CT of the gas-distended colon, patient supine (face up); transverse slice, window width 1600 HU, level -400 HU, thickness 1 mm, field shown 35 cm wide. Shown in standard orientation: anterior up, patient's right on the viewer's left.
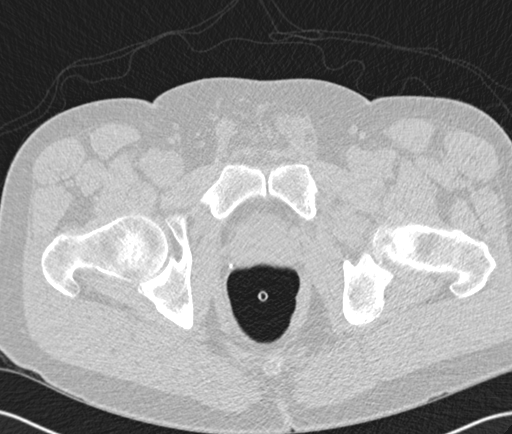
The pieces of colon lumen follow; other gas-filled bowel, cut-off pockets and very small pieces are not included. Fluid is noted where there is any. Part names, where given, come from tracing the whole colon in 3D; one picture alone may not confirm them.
Pixels: a box is [left, top, right, bottom], an outline [x, y, x, y, ...], a point [x, y].
The slice lies about 18 cm below the top of the iliac crests. Colon lumen: one piece.
1. Rectum, near the midline: [227, 266, 298, 341]; 4.4 cm wide.